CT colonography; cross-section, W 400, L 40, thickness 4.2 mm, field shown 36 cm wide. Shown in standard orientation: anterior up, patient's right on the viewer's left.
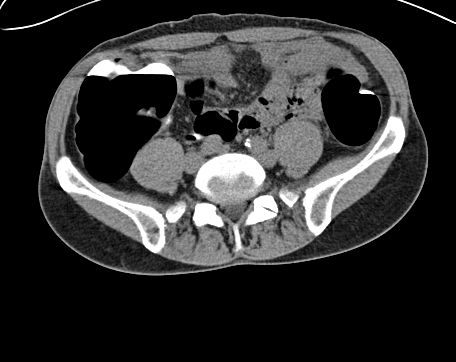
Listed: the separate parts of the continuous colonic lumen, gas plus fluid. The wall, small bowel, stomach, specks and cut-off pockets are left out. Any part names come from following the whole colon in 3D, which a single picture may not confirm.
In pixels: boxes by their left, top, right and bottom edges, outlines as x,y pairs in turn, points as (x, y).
Position: prone (lying on the front), as the fluid layers on the front side.
Height: about 2 cm below the top of the iliac crests. The open lumen of the colon shows in 2 places.
Cecum near the ascending colon, on the patient's right, at outline (103,61,103,86,118,78,116,65,133,71,152,64,164,65,173,72,175,84,173,98,164,113,160,114,151,103,129,115,149,121,155,128,135,150,126,169,112,179,91,172,87,155,77,142,76,130,85,118,79,112,82,85,92,68): 4.5 cm wide, about 10% fluid, tagged (600 HU), up to 11 mm deep, fluid at (l=88, t=61, r=106, b=78) and (l=115, t=64, r=173, b=77). Junction of the sigmoid and descending colon, on the patient's left, at (l=323, t=76, r=379, b=144): 3.7 cm wide, gas-filled; some tagged residue lies along the wall.